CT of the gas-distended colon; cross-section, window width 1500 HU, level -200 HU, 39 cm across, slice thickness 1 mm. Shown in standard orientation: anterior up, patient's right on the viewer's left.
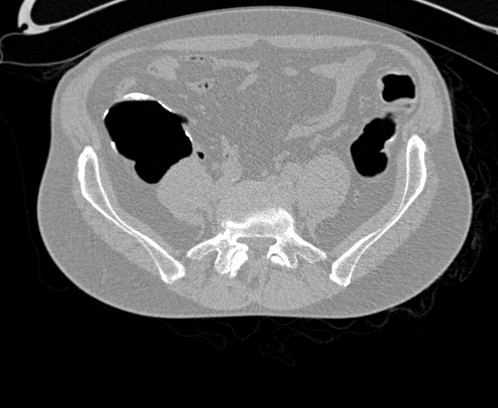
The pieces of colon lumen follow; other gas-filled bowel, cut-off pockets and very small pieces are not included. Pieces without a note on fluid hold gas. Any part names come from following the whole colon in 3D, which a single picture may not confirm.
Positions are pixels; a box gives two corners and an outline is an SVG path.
The fluid lies against the anterior wall of the bowel, so the patient is prone.
The slice lies about 3 cm below the top of the iliac crests. Colon lumen: 3 pieces.
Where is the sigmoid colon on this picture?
On the patient's left, x1=383 y1=74 x2=413 y2=100, 1.7 cm wide.
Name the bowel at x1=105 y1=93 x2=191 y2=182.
Cecum, 4.8 cm wide, about 5% fluid, tagged (640 HU), up to 8 mm deep, fluid at x1=117 y1=93 x2=153 y2=102.
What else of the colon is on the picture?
Sigmoid-descending junction, on the patient's left, outline M387 117L394 124V129L379 150L386 157L385 166L373 175H363L355 165L351 146L364 132L367 124L375 119L382 120Z, 2.2 cm wide.